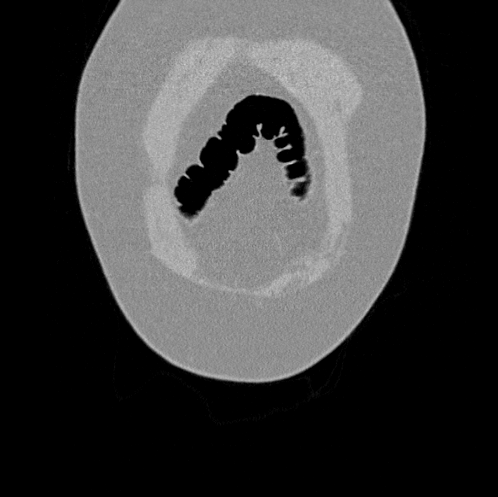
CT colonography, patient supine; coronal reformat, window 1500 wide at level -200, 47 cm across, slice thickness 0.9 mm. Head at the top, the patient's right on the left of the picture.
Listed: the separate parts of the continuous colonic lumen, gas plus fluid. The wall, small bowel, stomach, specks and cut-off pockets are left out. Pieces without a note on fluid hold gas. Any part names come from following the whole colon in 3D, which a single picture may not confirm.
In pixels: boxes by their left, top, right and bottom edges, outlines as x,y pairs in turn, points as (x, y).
2 separate pieces of colon lumen.
1. Colonic loop, across the midline: outline (248,96,282,100,292,109,301,130,304,174,289,177,287,167,298,161,277,157,293,147,289,142,283,147,275,144,277,138,288,135,283,132,286,127,281,125,277,135,266,138,261,132,263,124,257,123,258,135,251,135,252,149,245,153,235,149,234,168,227,170,228,176,210,191,200,209,188,215,181,210,183,204,175,194,179,180,190,178,186,172,189,167,204,167,200,159,202,150,212,137,222,139,218,133,227,124,228,114); 3.1 cm wide.
2. Colonic loop, on the patient's left: (l=294, t=182, r=306, b=195); 0.7 cm wide.